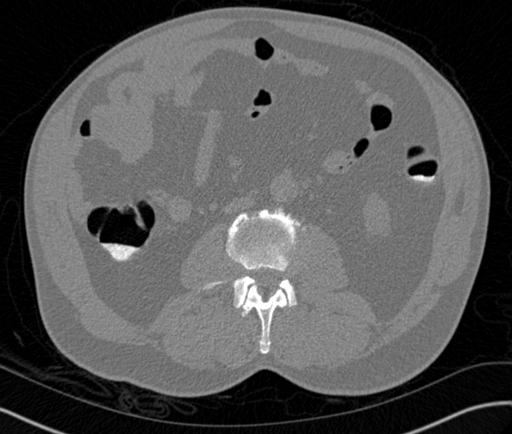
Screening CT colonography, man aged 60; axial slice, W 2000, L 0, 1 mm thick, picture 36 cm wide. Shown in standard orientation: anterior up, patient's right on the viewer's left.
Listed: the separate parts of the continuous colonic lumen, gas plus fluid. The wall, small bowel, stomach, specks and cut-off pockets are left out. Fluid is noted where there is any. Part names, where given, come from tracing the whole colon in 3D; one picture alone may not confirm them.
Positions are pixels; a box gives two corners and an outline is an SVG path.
Patient supine (lying on the back): fluid settles along the posterior wall.
The slice lies about 5 cm above the top of the iliac crests. The open lumen of the colon shows in 2 places.
Loop of colon, on the patient's right, at outline M141 202L142 207L147 205L152 210L153 223L138 248L126 259L118 260L100 241L104 224L102 223L97 231L92 233L88 227V218L98 208H104L105 215L113 209L120 214H129L130 210L134 214L135 224L146 232L148 230L138 206Z: 2.7 cm wide, about 20% fluid, tagged (740 HU), up to 13 mm deep, fluid at x1=102 y1=242 x2=138 y2=260. Loop of colon, on the patient's left, at x1=409 y1=161 x2=436 y2=181: 1.3 cm wide, about 30% fluid, tagged bright, near 700 HU, up to 6 mm deep, fluid at x1=412 y1=174 x2=434 y2=181.
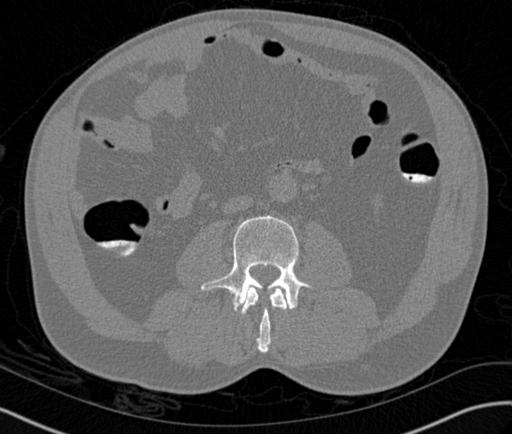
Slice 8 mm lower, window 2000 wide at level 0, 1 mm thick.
The open lumen of the colon shows in 2 places.
Loop of colon, on the patient's right, at x1=84 y1=200 x2=148 y2=253: 2.9 cm wide, 15% of it is fluid, tagged bright, near 630 HU, up to 11 mm deep, fluid at x1=97 y1=239 x2=135 y2=253. Loop of colon, on the patient's left, at x1=400 y1=143 x2=438 y2=182: 2.5 cm wide, fluid fills about 20%, tagged bright, near 810 HU, up to 8 mm deep, fluid at x1=403 y1=172 x2=432 y2=182.
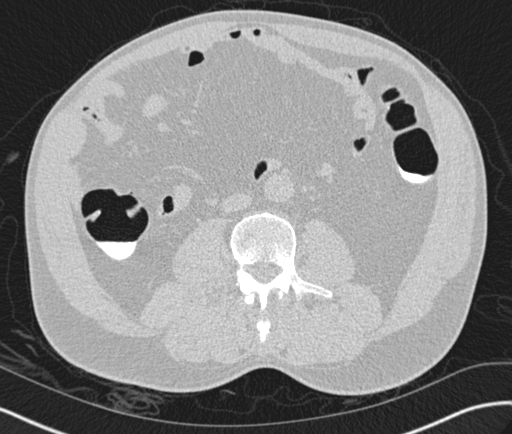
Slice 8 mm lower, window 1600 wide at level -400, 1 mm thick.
Colon lumen: 4 pieces.
Loop of colon, on the patient's right, at outline M95 190H111L118 197L129 195L134 198L136 203L124 210L130 219L142 208L146 213V224L135 239L131 253L124 258L117 259L109 255L87 228V222H94L102 212L97 208L84 216L82 211L83 198Z: 2.9 cm wide, 20% of it is fluid, tagged bright, near 750 HU, up to 14 mm deep, fluid at x1=97 y1=240 x2=135 y2=259. Loop of colon, on the patient's left, at x1=383 y1=89 x2=398 y2=100: 0.7 cm wide. Loop of colon, on the patient's left, at x1=387 y1=101 x2=415 y2=129: 1.7 cm wide. Loop of colon, on the patient's left, at x1=394 y1=129 x2=437 y2=182: 2.7 cm wide, about 15% fluid, tagged bright, near 890 HU, fluid at x1=399 y1=166 x2=432 y2=182.